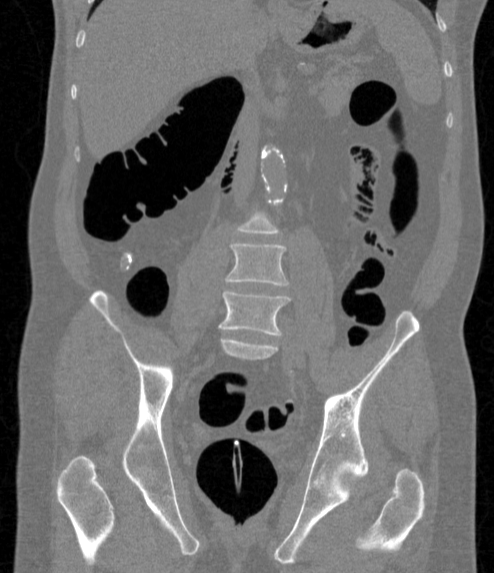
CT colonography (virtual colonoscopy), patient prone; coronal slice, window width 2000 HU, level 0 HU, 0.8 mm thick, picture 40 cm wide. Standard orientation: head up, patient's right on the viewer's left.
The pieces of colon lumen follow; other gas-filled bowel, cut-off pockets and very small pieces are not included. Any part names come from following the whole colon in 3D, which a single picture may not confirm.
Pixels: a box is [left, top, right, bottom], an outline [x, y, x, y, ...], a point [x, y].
Colon lumen: 10 pieces.
1. Right colic (hepatic) flexure running into the ascending colon, on the patient's right: outline [226, 77, 240, 85, 243, 100, 222, 153, 202, 183, 192, 190, 184, 185, 186, 194, 180, 199, 173, 194, 175, 204, 158, 216, 148, 216, 146, 205, 138, 201, 135, 208, 141, 216, 131, 221, 124, 213, 121, 218, 128, 227, 116, 240, 90, 234, 85, 228, 84, 203, 96, 164, 118, 152, 128, 170, 126, 152, 131, 150, 145, 166, 147, 160, 136, 149, 137, 144, 155, 134, 166, 147, 168, 142, 159, 130, 169, 125, 168, 117, 179, 115, 184, 109, 179, 104, 181, 100, 193, 90]; 4.7 cm wide; filled with gas.
2. Cecum, on the patient's right: [127, 268, 168, 314]; 3.2 cm wide; filled with gas.
3. Rectum: outline [226, 439, 232, 439, 231, 467, 238, 495, 243, 467, 240, 440, 261, 451, 276, 476, 276, 484, 263, 505, 247, 515, 242, 523, 217, 506, 202, 489, 197, 477, 204, 450]; 2.9 cm wide; filled with gas.
4. Sigmoid colon near the rectum, on the patient's right: [199, 373, 244, 425]; 2.8 cm wide; gas only.
5. Sigmoid colon, near the midline: [247, 411, 263, 430]; 1.2 cm wide; no fluid.
6. Sigmoid colon, near the midline: [269, 407, 286, 428]; 1.2 cm wide; gas-filled, no fluid.
7. Descending colon near the sigmoid colon, on the patient's left: outline [370, 259, 381, 265, 383, 269, 382, 278, 376, 285, 355, 288, 354, 293, 356, 295, 373, 293, 379, 298, 383, 307, 383, 317, 377, 324, 357, 320, 354, 313, 347, 313, 342, 303, 346, 289, 357, 274, 365, 270, 362, 267]; 2.2 cm wide; no fluid.
8. Junction of the sigmoid and descending colon, on the patient's left: [348, 326, 366, 344]; 1.2 cm wide; gas only.
9. Splenic flexure, on the patient's left: [350, 81, 395, 125]; 2.9 cm wide; no fluid.
10. Transverse colon, on the patient's left: [391, 153, 416, 230]; 1.9 cm wide; filled with gas.